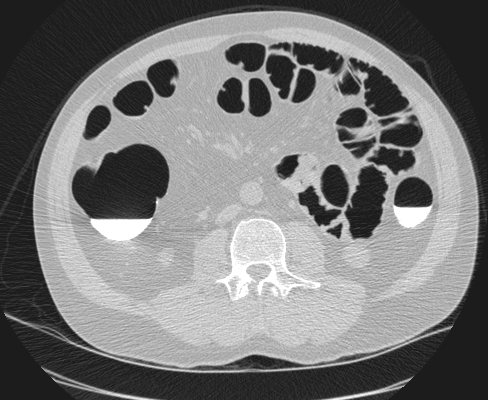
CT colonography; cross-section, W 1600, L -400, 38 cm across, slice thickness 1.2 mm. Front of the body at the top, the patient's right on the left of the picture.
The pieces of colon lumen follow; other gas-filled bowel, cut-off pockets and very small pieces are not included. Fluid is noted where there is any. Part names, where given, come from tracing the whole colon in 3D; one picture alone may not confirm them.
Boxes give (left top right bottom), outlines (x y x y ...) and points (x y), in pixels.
The fluid lies against the back wall of the bowel, so the patient is supine (face up).
The slice lies about 4 cm above the top of the iliac crests. 2 separate pieces of colon lumen.
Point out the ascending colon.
On the patient's right, (72 144 168 239), 5.3 cm wide, fluid fills about 15%, contrast-tagged, about 1340 HU, up to 18 mm deep, fluid at (92 217 149 239).
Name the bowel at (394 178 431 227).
Descending colon, 2.8 cm wide, 40% of it is fluid, contrast-tagged, about 1170 HU, up to 19 mm deep, fluid at (394 204 430 227).
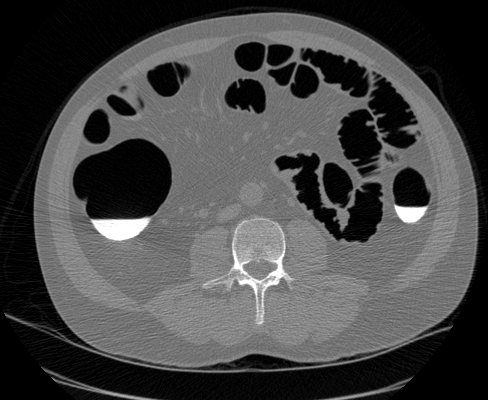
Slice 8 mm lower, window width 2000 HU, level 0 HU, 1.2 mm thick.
The open lumen of the colon shows in 2 places.
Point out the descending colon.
On the patient's left, (393 168 429 222), 2.5 cm wide, fluid fills about 30%, tagged bright, near 1220 HU, up to 15 mm deep, fluid at (395 204 426 222).
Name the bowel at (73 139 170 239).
Ascending colon, 6.1 cm wide, 15% of it is fluid, tagged bright, near 1470 HU, up to 20 mm deep, fluid at (92 215 148 239).
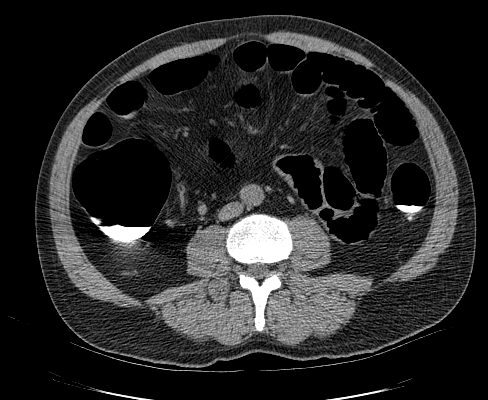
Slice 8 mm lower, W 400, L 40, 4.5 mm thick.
Colon lumen: 2 pieces.
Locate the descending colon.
On the patient's left, (392 164 429 211), 2.6 cm wide, about 10% fluid, tagged bright, near 1130 HU, up to 7 mm deep, fluid at (398 203 421 211).
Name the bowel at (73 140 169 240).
Ascending colon, 5.9 cm wide, fluid fills about 10%, tagged bright, near 2010 HU, up to 14 mm deep, fluid at (103 223 148 240).